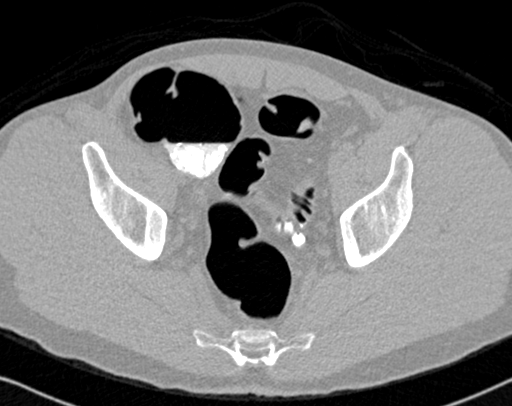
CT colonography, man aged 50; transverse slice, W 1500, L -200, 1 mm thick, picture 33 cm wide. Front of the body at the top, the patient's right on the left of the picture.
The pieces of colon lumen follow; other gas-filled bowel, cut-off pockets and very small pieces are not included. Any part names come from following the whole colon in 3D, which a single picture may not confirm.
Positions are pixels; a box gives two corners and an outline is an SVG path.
Patient supine: fluid settles along the posterior wall.
The slice lies about 11 cm below the top of the iliac crests. 4 separate pieces of colon lumen.
Cecum, on the patient's right, at x1=131 y1=68 x2=239 y2=177: 4.5 cm wide, fluid fills about 20%, contrast-tagged, about 890 HU, up to 24 mm deep, fluid at x1=166 y1=140 x2=227 y2=177. Upper rectum or lowest sigmoid colon, near the midline, at outline M218 204L239 208L253 223L256 233L237 240L241 250L265 243L286 262L289 285L277 314H248L241 308V300L224 293L213 279L207 266L212 243L209 211Z: 3.9 cm wide, gas-filled, no fluid. Sigmoid colon, near the midline, at outline M246 139H260L267 144L268 154L259 149L257 154L260 159L255 163L256 167L263 172L247 186L244 194L230 189L225 190L219 183L220 173L229 155L240 142Z: 2.1 cm wide, no fluid. Sigmoid colon, near the midline, at outline M283 95L306 100L317 109L318 117L314 121L308 115L299 122L295 130L296 134L310 130L311 132L307 136L278 135L265 130L261 125L259 120L261 109L265 107L275 115L278 112L277 106L269 100Z: 1.8 cm wide, filled with gas.
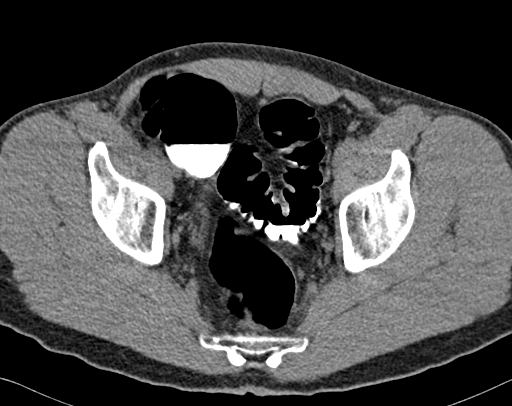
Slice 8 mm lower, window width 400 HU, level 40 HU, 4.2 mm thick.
Colon lumen: 6 pieces.
Cecum, on the patient's right, at x1=144 y1=80 x2=162 y2=105: 0.9 cm wide, filled with gas. Cecum, on the patient's right, at x1=145 y1=75 x2=235 y2=177: 4.5 cm wide, fluid fills about 25%, contrast-tagged, about 830 HU, up to 24 mm deep, fluid at x1=166 y1=141 x2=228 y2=177. Rectum near the sigmoid colon, near the midline, at outline M223 226L235 237L263 247L290 273L293 289L282 322L268 325L257 320L256 299L248 297L243 288L221 281L214 273L211 263Z: 3.0 cm wide, gas-filled, no fluid. Sigmoid colon, near the midline, at outline M238 148H246L259 163L257 169L245 175V182L251 184L264 174L268 184L262 196L266 198L271 193V205L279 207L284 219L291 213L284 190L291 195L297 192L286 175L316 167L320 182H312L309 188L317 191L313 203L317 216L306 230L297 233L294 242L286 235L270 238L268 224L271 218L268 215L262 216L263 226L257 228L253 223L255 210H243V202L226 198L220 191L218 180L230 155Z: 1.8 cm wide, 20% of it is fluid, tagged bright, near 860 HU, fluid at x1=268 y1=212 x2=317 y2=242 and x1=253 y1=216 x2=263 y2=228. Sigmoid colon, near the midline, at x1=261 y1=100 x2=317 y2=144: 1.9 cm wide, no fluid. Sigmoid colon, on the patient's left, at x1=293 y1=142 x2=322 y2=163: 1.1 cm wide, filled with gas.
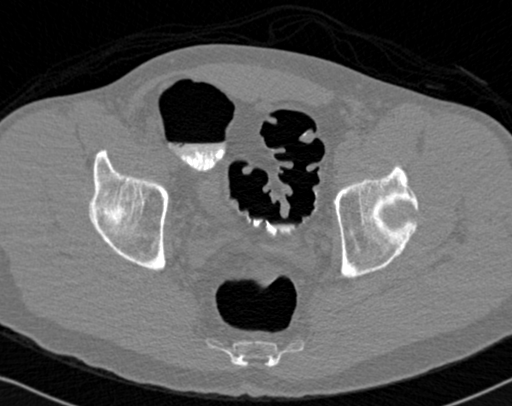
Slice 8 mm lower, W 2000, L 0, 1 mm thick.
Colon lumen: 3 pieces.
Cecum, on the patient's right, at x1=159 y1=80 x2=233 y2=171: 4.1 cm wide, fluid fills about 25%, tagged (720 HU), up to 20 mm deep, fluid at x1=166 y1=140 x2=225 y2=171. Rectum, near the midline, at x1=216 y1=277 x2=295 y2=331: 2.9 cm wide, no fluid. Sigmoid colon, near the midline, at outline M280 110L313 121L315 130L307 128L297 140L307 145L318 139L323 154L305 166L308 173L317 168L313 208L290 232L271 234L254 226L248 209H240L231 196L229 169L244 162L243 175L263 171L262 192L279 203L283 220L289 217L287 196L293 189L279 174L294 163L278 159L275 155L286 149L268 146L260 132L264 122L278 123L271 114Z: 1.8 cm wide, fluid fills about 10%, contrast-tagged, about 550 HU, fluid at x1=248 y1=216 x2=294 y2=234.